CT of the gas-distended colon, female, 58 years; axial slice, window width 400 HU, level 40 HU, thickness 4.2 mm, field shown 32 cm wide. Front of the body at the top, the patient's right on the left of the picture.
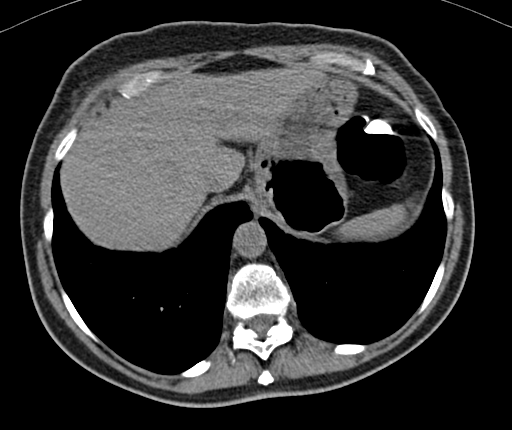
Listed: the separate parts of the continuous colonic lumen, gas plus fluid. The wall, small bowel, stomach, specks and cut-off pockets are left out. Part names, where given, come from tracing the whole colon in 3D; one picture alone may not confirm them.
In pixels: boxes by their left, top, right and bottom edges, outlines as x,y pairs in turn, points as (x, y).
The fluid lies against the front wall of the bowel, so the patient is prone (face down).
Level: about 16 cm above the top of the iliac crests. One piece of colon lumen.
Left colic (splenic) flexure, on the patient's left, at (l=339, t=119, r=401, b=177): 3.2 cm wide, fluid fills about 10%, tagged (1320 HU), up to 11 mm deep, fluid at (l=365, t=120, r=394, b=136).